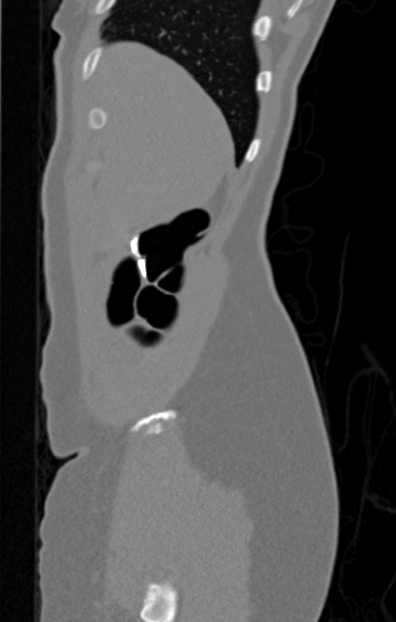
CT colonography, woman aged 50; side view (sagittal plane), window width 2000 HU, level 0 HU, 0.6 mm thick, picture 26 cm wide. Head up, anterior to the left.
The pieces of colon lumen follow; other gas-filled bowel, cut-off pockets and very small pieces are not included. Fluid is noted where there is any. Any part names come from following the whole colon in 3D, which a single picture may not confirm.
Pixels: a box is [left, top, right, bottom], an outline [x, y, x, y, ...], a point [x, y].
The fluid lies against the anterior wall of the bowel, so the patient is prone.
The plane lies 11 cm right of the midline. Colon lumen: one piece.
1. Right colic (hepatic) flexure running into the ascending colon: outline [193, 209, 202, 209, 208, 216, 208, 224, 195, 234, 200, 238, 182, 251, 178, 262, 182, 268, 179, 286, 176, 291, 168, 291, 159, 286, 158, 282, 174, 267, 167, 267, 150, 281, 147, 275, 142, 275, 130, 242, 137, 234, 156, 226, 168, 225, 180, 214]; 2.7 cm wide; fluid fills about 10%, contrast-tagged, about 1410 HU, fluid at [130, 234, 147, 277].